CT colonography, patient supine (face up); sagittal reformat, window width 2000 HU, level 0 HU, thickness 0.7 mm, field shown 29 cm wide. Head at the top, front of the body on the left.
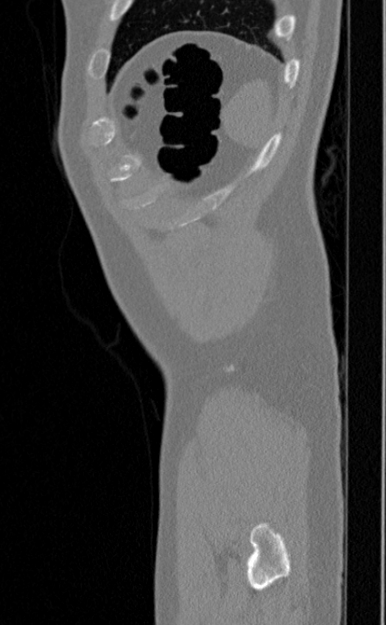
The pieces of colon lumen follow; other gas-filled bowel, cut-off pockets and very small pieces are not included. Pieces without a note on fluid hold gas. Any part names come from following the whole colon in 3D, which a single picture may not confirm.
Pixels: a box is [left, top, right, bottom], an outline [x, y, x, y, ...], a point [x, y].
The plane lies 13 cm left of the midline. Colon lumen: 2 pieces.
1. Splenic flexure: [146, 71, 157, 82]; 0.8 cm wide.
2. Descending colon running into the splenic flexure: [158, 44, 221, 181]; 3.2 cm wide.